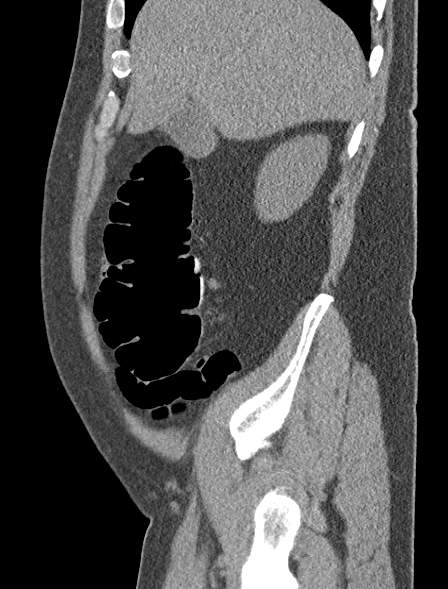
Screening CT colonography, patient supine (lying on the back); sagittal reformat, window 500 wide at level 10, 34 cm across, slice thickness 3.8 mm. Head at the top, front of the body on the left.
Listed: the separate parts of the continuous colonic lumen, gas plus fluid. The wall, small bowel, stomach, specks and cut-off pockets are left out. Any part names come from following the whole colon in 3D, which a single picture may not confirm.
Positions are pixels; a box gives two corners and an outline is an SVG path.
The plane lies 11 cm right of the midline. Colon lumen: one piece.
Stretch from the ascending colon to the cecum at outline M163 148L179 155L162 161L188 172L179 180L189 181L191 195L190 220L182 228L188 238L179 241L188 248L174 258L196 259L204 285L196 304L178 313L198 318L195 345L171 372L146 380L116 355L141 336L110 346L100 331L110 318L96 316L95 301L105 280L134 286L109 275L111 267L121 271L136 259L111 262L105 232L109 225L132 227L130 220H112L111 208L131 205L119 197L120 188L143 183L145 176L132 177L133 171Z: 4.5 cm wide, a little fluid, about 170 HU, up to 9 mm deep, fluid at x1=192 y1=260 x2=203 y2=280 and x1=199 y1=282 x2=204 y2=288.